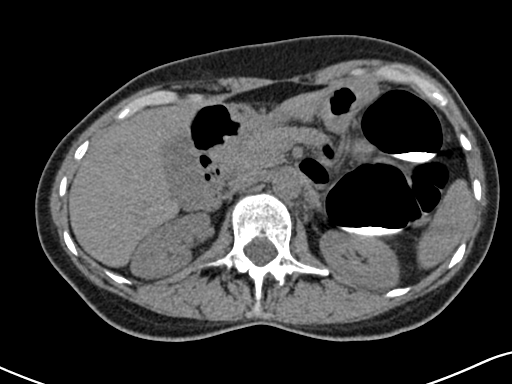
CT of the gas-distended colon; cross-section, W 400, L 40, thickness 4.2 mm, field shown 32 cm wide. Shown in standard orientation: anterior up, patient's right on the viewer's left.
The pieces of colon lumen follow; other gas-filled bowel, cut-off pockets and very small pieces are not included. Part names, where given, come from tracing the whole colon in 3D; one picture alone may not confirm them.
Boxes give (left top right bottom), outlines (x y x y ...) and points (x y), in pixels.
Position: supine, as the fluid layers on the posterior side.
Height: about 10 cm above the iliac crests. The open lumen of the colon shows in 3 places.
1. Loop of colon, on the patient's left: (327 165 419 234); 4.2 cm wide; 10% of it is fluid, contrast-tagged, about 710 HU, up to 7 mm deep, fluid at (339 224 401 234).
2. Loop of colon, on the patient's left: (363 92 440 160); 3.7 cm wide; 10% of it is fluid, tagged (1310 HU), up to 7 mm deep, fluid at (391 150 433 160).
3. Loop of colon, on the patient's left: (415 167 444 209); 1.2 cm wide; no fluid.
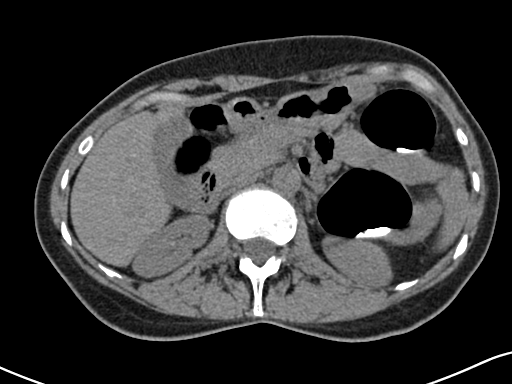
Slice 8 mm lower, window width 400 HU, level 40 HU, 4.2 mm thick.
The open lumen of the colon shows in 3 places.
1. Loop of colon, on the patient's right: (184 143 203 164); 0.8 cm wide; gas-filled, no fluid.
2. Loop of colon, on the patient's left: (319 170 410 235); 3.9 cm wide; fluid fills about 5%, tagged bright, near 1010 HU, up to 6 mm deep, fluid at (357 226 396 235).
3. Loop of colon, on the patient's left: (364 91 434 152); 3.6 cm wide; fluid fills about 5%, tagged (440 HU), up to 4 mm deep, fluid at (393 146 418 152).
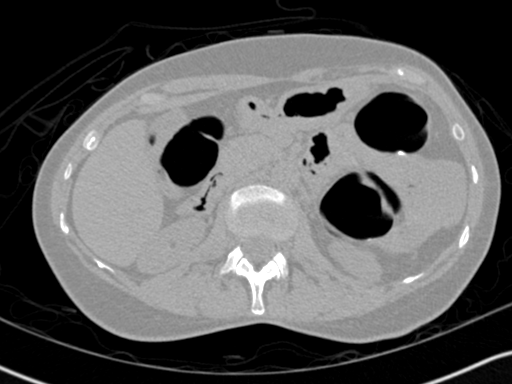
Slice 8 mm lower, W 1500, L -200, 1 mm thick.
4 separate pieces of colon lumen.
1. Loop of colon, on the patient's right: (161 117 222 185); 3.0 cm wide; no fluid.
2. Loop of colon, on the patient's left: outline (351 174 356 175 360 184 377 193 381 214 391 220 390 227 383 234 364 238 351 236 331 223 321 210 322 200 329 190 340 179); 3.1 cm wide; gas-filled, no fluid.
3. Loop of colon, on the patient's left: (355 93 426 151); 3.5 cm wide; gas only.
4. Loop of colon, on the patient's left: (370 174 398 210); 0.6 cm wide; filled with gas.